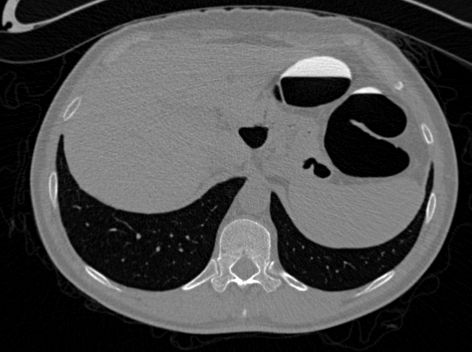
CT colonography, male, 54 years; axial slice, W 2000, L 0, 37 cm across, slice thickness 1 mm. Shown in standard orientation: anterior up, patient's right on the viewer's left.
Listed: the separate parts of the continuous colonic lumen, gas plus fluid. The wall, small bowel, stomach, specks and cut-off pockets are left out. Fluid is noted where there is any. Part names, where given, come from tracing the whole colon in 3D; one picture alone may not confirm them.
In pixels: boxes by their left, top, right and bottom edges, outlines as x,y pairs in turn, points as (x, y).
The fluid lies against the front wall of the bowel, so the patient is prone (face down).
The slice lies about 17 cm above the top of the iliac crests. The open lumen of the colon shows in 2 places.
1. Loop of colon, on the patient's left: (l=281, t=56, r=350, b=106); 3.8 cm wide; about 45% fluid, tagged bright, near 760 HU, up to 19 mm deep, fluid at (l=281, t=56, r=350, b=79).
2. Loop of colon, on the patient's left: (l=325, t=88, r=408, b=176); 3.5 cm wide; under 5% fluid, tagged bright, near 850 HU, up to 5 mm deep, fluid at (l=355, t=88, r=380, b=94).
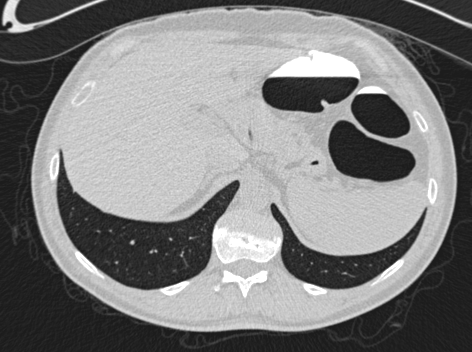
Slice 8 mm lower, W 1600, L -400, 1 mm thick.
Colon lumen: 3 pieces.
1. Loop of colon, on the patient's left: (l=263, t=50, r=359, b=111); 4.0 cm wide; fluid fills about 40%, tagged (740 HU), up to 23 mm deep, fluid at (l=269, t=50, r=359, b=78).
2. Loop of colon, on the patient's left: outline (340,121,352,124,368,138,408,151,414,165,406,175,389,180,357,177,342,172,333,161,329,149,331,131); 3.3 cm wide.
3. Loop of colon, on the patient's left: (l=352, t=87, r=409, b=137); 3.0 cm wide; about 10% fluid, contrast-tagged, about 820 HU, up to 6 mm deep, fluid at (l=359, t=87, r=385, b=94).
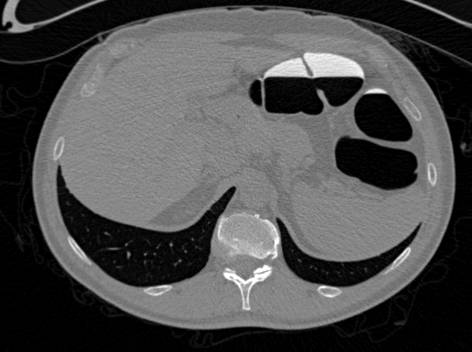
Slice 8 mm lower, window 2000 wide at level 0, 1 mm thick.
Colon lumen: 4 pieces.
1. Loop of colon, near the midline: (l=250, t=80, r=260, b=104); 0.8 cm wide.
2. Loop of colon, on the patient's left: (l=263, t=52, r=363, b=113); 3.9 cm wide; 40% of it is fluid, tagged bright, near 750 HU, up to 22 mm deep, fluid at (l=263, t=52, r=363, b=79).
3. Loop of colon, on the patient's left: (l=336, t=138, r=416, b=188); 3.1 cm wide.
4. Loop of colon, on the patient's left: (l=355, t=89, r=411, b=140); 3.3 cm wide; 5% of it is fluid, contrast-tagged, about 790 HU, up to 5 mm deep, fluid at (l=367, t=89, r=385, b=94).